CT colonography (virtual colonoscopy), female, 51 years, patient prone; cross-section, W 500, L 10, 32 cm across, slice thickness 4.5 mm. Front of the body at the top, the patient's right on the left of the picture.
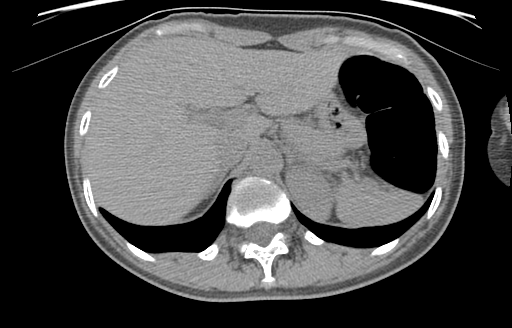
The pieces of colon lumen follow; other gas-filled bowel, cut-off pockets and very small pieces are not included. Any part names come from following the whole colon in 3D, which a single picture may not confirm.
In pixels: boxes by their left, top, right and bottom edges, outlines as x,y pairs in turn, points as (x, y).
Level: about 14 cm above the top of the iliac crests. One piece of colon lumen.
Splenic flexure running into the transverse colon, on the patient's left, at outline (358,57,371,57,406,71,428,101,435,166,432,182,426,188,416,190,398,185,375,168,373,159,388,162,398,157,396,153,378,154,371,148,367,118,394,107,389,104,364,111,359,103,362,93,349,95,346,91,341,80,342,68): 3.2 cm wide, gas only.
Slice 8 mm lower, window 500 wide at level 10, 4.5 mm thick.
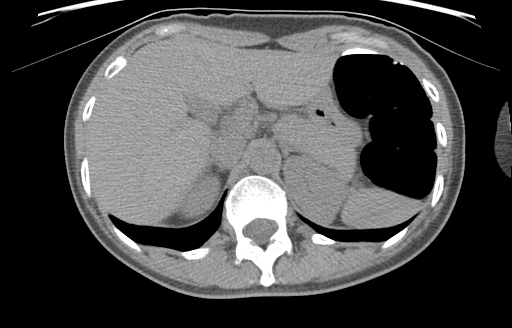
Colon lumen: one piece.
Splenic flexure running into the transverse colon, on the patient's left, at outline (351,49,378,52,389,59,391,66,406,68,424,94,417,101,428,101,427,120,432,125,435,143,428,152,434,155,435,163,431,187,426,193,415,196,380,184,364,169,362,155,370,144,392,152,401,150,399,144,375,139,371,130,373,118,399,106,372,113,374,96,368,93,364,115,352,114,344,107,335,69,341,54): 2.9 cm wide, a little fluid, tagged (570 HU), up to 6 mm deep, fluid at (l=341, t=49, r=380, b=57).
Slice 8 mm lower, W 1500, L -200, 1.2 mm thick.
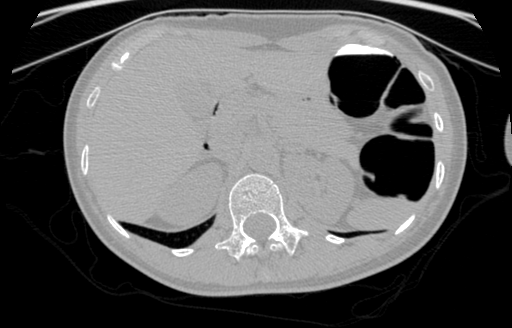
Colon lumen: 4 pieces.
Transverse colon near the splenic flexure, on the patient's left, at (l=329, t=44, r=399, b=116): 3.6 cm wide, 15% of it is fluid, contrast-tagged, about 810 HU, up to 9 mm deep, fluid at (l=334, t=44, r=393, b=57). Descending colon running into the splenic flexure, on the patient's left, at (l=360, t=135, r=433, b=200): 3.3 cm wide, no fluid. Splenic flexure running into the transverse colon, on the patient's left, at outline (404,68,409,71,421,88,424,99,423,101,417,103,403,103,396,107,391,107,386,104,385,99,401,70): 1.7 cm wide, gas only. Splenic flexure, on the patient's left, at outline (400,118,407,118,405,120,409,124,427,125,431,129,431,135,427,136,410,134,403,131,395,130,392,125): 0.8 cm wide, gas only.